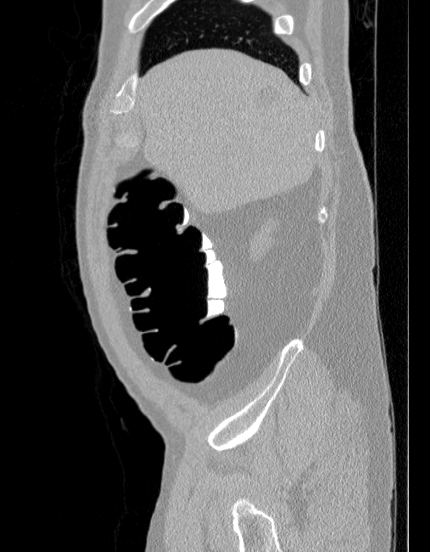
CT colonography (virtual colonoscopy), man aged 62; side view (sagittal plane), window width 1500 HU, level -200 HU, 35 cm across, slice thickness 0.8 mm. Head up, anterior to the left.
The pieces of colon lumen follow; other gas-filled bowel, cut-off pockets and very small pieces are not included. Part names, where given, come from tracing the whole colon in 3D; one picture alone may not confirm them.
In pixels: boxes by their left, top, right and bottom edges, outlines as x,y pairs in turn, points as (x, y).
Position: supine, as the fluid layers on the back side.
The plane lies 12 cm right of the midline. Colon lumen: one piece.
Stretch from the ascending colon to the cecum at outline (143,170,150,171,146,179,161,178,174,187,159,210,171,203,187,210,187,222,174,226,176,234,189,226,204,231,222,266,223,309,198,324,226,316,236,342,197,382,173,375,169,367,180,359,165,364,176,343,161,361,147,352,143,334,159,329,136,327,133,314,151,310,133,309,131,300,148,297,152,288,129,294,125,285,137,278,121,281,116,273,116,259,138,250,109,245,107,230,118,225,108,224,109,214,128,200,127,191,115,196,118,185): 5.9 cm wide, 10% of it is fluid, tagged bright, near 1040 HU, up to 22 mm deep, fluid at (l=181, t=208, r=188, b=224) and (l=199, t=231, r=225, b=316).